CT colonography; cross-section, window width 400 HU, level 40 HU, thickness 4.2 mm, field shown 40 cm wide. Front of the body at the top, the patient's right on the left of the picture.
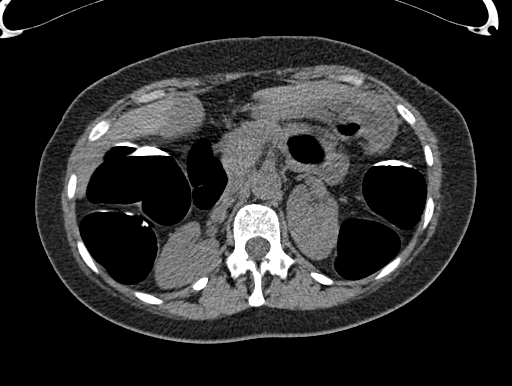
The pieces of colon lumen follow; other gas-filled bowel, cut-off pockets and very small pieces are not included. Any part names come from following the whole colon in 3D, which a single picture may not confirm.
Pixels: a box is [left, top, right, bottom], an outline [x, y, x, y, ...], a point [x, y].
Position: prone (face down), as the fluid layers on the front side.
The slice lies about 14 cm above the iliac crests. The open lumen of the colon shows in 5 places.
Ascending colon near the right colic (hepatic) flexure, on the patient's right, at [81, 213, 155, 283]: 4.2 cm wide, gas, with bright residue at its wall. Transverse colon running into the right colic (hepatic) flexure, on the patient's right, at outline [145, 147, 166, 153, 162, 156, 174, 162, 187, 183, 188, 207, 174, 222, 162, 223, 151, 217, 142, 199, 94, 201, 89, 197, 90, 183, 102, 165, 130, 159, 137, 148]: 4.0 cm wide, 5% of it is fluid, contrast-tagged, about 1300 HU, up to 9 mm deep, fluid at [132, 147, 166, 157]. Transverse colon near the right colic (hepatic) flexure, on the patient's right, at [108, 143, 134, 156]: 0.7 cm wide, part gas, part fluid. Descending colon, on the patient's left, at [336, 220, 399, 278]: 3.7 cm wide, no fluid. Transverse colon near the splenic flexure, on the patient's left, at [363, 161, 425, 226]: 3.9 cm wide, about 5% fluid, tagged bright, near 1200 HU, up to 5 mm deep, fluid at [377, 161, 402, 166].
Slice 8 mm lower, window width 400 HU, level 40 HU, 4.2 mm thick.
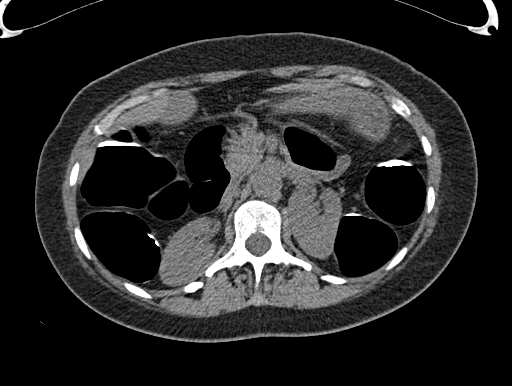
5 separate pieces of colon lumen.
Ascending colon near the right colic (hepatic) flexure, on the patient's right, at [82, 213, 158, 281]: 3.8 cm wide, gas-filled; some tagged residue lies along the wall. Transverse colon near the right colic (hepatic) flexure, on the patient's right, at [83, 141, 173, 205]: 4.7 cm wide, under 5% fluid, tagged (810 HU), up to 5 mm deep, fluid at [100, 141, 127, 147]. Right colic (hepatic) flexure, on the patient's right, at [150, 182, 187, 217]: 2.1 cm wide, no fluid. Descending colon, on the patient's left, at [335, 216, 395, 274]: 4.1 cm wide, gas-filled; some tagged residue lies along the wall. Transverse colon, on the patient's left, at [366, 160, 424, 223]: 4.2 cm wide, 5% of it is fluid, tagged bright, near 2150 HU, up to 6 mm deep, fluid at [383, 160, 408, 167].
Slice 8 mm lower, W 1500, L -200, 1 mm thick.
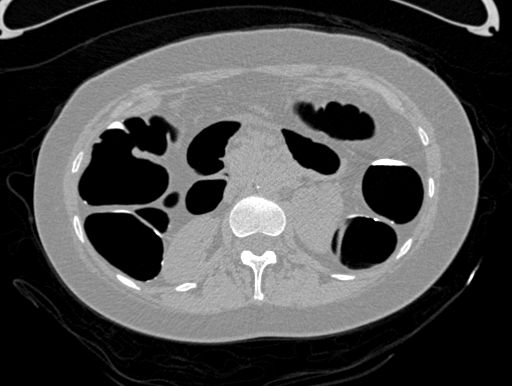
The open lumen of the colon shows in 7 places.
Transverse colon near the right colic (hepatic) flexure, on the patient's right, at [79, 117, 174, 204]: 4.3 cm wide, gas-filled; some tagged residue lies along the wall. Ascending colon near the right colic (hepatic) flexure, on the patient's right, at [84, 213, 162, 280]: 3.9 cm wide, gas-filled; some tagged residue lies along the wall. Ascending colon, on the patient's right, at outline [145, 208, 154, 208, 166, 214, 168, 221, 164, 231, 161, 232, 135, 211]: 1.3 cm wide, no fluid. Right colic (hepatic) flexure, on the patient's right, at [164, 193, 177, 206]: 0.8 cm wide, gas-filled, no fluid. Transverse colon, on the patient's left, at [298, 102, 373, 139]: 2.6 cm wide, filled with gas. Descending colon, on the patient's left, at [341, 217, 396, 268]: 3.5 cm wide, gas-filled; some tagged residue lies along the wall. Transverse colon, on the patient's left, at [362, 158, 422, 223]: 4.3 cm wide, 5% of it is fluid, contrast-tagged, about 2090 HU, up to 6 mm deep, fluid at [372, 158, 404, 165].